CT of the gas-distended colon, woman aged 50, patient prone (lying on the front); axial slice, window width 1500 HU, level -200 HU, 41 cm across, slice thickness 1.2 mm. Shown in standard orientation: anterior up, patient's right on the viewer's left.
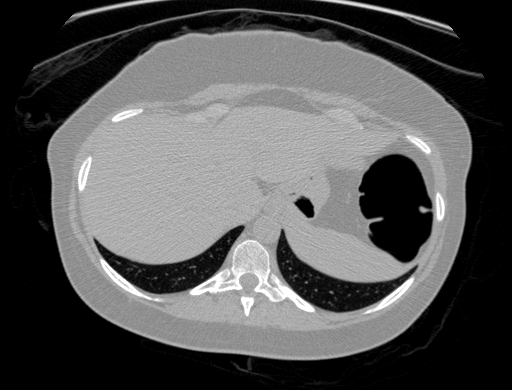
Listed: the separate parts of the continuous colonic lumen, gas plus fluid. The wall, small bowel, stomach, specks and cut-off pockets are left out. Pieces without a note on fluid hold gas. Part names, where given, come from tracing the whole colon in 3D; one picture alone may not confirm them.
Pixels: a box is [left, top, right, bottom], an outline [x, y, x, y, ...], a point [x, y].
The slice lies about 19 cm above the top of the iliac crests. Colon lumen: one piece.
| Part | Side | Place | Width |
| --- | --- | --- | --- |
| splenic flexure | on the patient's left | [359, 155, 431, 261] | 4.7 cm |